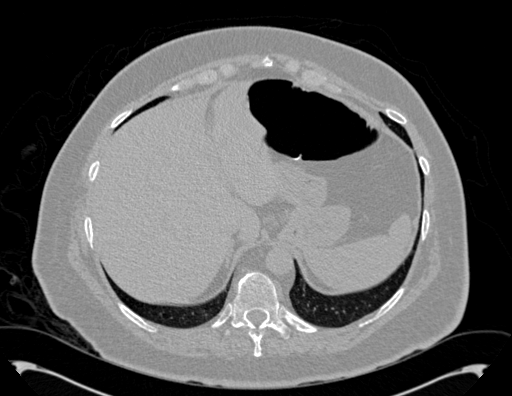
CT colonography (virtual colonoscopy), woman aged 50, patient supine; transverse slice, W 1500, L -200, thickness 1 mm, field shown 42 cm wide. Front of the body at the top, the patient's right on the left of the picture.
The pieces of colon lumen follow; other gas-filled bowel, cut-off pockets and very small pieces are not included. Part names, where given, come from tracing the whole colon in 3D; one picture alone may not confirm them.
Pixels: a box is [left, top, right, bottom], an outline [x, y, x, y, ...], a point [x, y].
Height: about 19 cm above the iliac crests. The open lumen of the colon shows in one place.
1. Left colic (splenic) flexure running into the transverse colon, on the patient's left: [248, 80, 376, 159]; 5.2 cm wide; filled with gas.